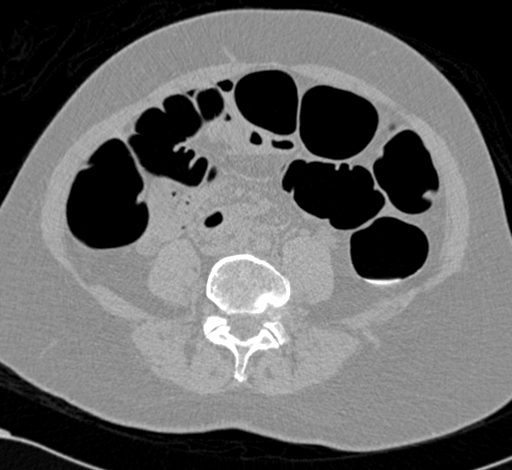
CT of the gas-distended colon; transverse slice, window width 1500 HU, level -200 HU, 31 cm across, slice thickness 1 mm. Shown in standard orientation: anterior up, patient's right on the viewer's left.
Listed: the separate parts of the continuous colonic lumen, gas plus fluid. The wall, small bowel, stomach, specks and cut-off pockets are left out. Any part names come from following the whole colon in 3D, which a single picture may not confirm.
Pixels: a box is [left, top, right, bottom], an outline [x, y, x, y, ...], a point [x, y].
Patient supine: fluid settles along the posterior wall.
Height: at the top of the iliac crests. Colon lumen: 8 pieces.
1. Loop of colon, on the patient's right: [67, 139, 147, 247]; 4.2 cm wide; gas-filled, no fluid.
2. Loop of colon, on the patient's right: outline [176, 95, 185, 97, 200, 118, 197, 129, 171, 148, 174, 153, 182, 147, 184, 153, 193, 152, 187, 164, 189, 170, 200, 158, 205, 159, 203, 175, 194, 185, 148, 170, 129, 142, 132, 136, 139, 134, 136, 124, 141, 116, 152, 108, 165, 113, 165, 100]; 2.4 cm wide; filled with gas.
3. Loop of colon, near the midline: [198, 89, 222, 119]; 1.4 cm wide; filled with gas.
4. Loop of colon, near the midline: [235, 71, 297, 133]; 3.4 cm wide; no fluid.
5. Loop of colon, on the patient's left: [283, 160, 383, 228]; 3.3 cm wide; no fluid.
6. Loop of colon, on the patient's left: [300, 86, 377, 158]; 4.2 cm wide; no fluid.
7. Loop of colon, on the patient's left: [351, 217, 427, 284]; 3.8 cm wide; 5% of it is fluid, tagged bright, near 400 HU, up to 5 mm deep, fluid at [364, 277, 402, 284].
8. Loop of colon, on the patient's left: [374, 130, 437, 212]; 3.3 cm wide; filled with gas.
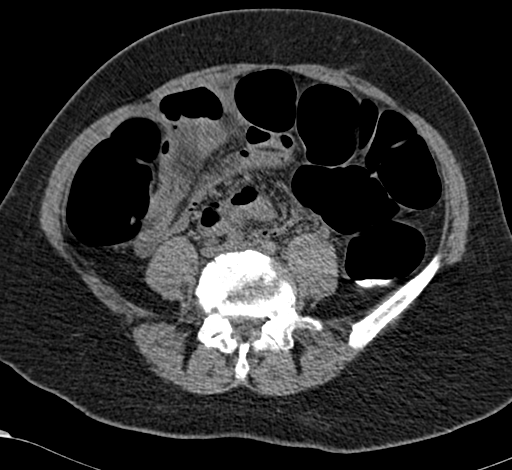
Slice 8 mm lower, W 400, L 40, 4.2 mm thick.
Colon lumen: 8 pieces.
1. Loop of colon, on the patient's right: [68, 140, 148, 243]; 4.2 cm wide; gas only.
2. Loop of colon, on the patient's right: [113, 122, 155, 158]; 1.8 cm wide; filled with gas.
3. Loop of colon, near the midline: [236, 71, 293, 130]; 3.1 cm wide; gas-filled, no fluid.
4. Loop of colon, on the patient's left: [293, 167, 395, 232]; 3.5 cm wide; no fluid.
5. Loop of colon, on the patient's left: [298, 86, 352, 163]; 3.3 cm wide; no fluid.
6. Loop of colon, on the patient's left: [346, 223, 423, 285]; 3.0 cm wide; 5% of it is fluid, contrast-tagged, about 450 HU, up to 6 mm deep, fluid at [356, 277, 389, 285].
7. Loop of colon, on the patient's left: [363, 102, 376, 142]; 0.8 cm wide; filled with gas.
8. Loop of colon, on the patient's left: outline [385, 112, 403, 118, 413, 131, 383, 146, 381, 152, 402, 148, 418, 137, 431, 159, 439, 194, 427, 206, 406, 205, 390, 192, 384, 182, 386, 173, 379, 171, 384, 166, 380, 156, 372, 169, 368, 163, 368, 155]; 3.0 cm wide; no fluid.
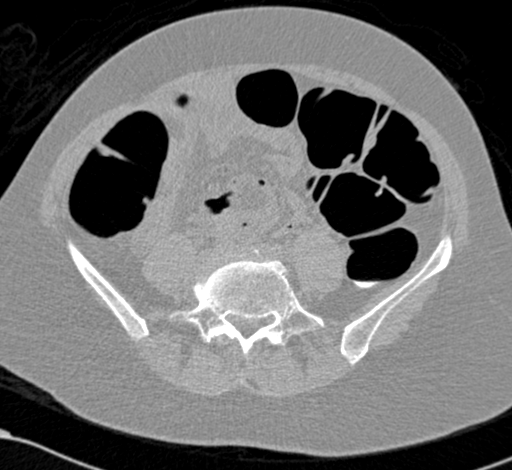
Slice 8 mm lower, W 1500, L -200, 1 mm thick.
Colon lumen: 7 pieces.
1. Loop of colon, on the patient's right: outline [136, 112, 152, 114, 162, 123, 167, 137, 165, 157, 152, 197, 144, 195, 141, 199, 144, 209, 140, 220, 129, 229, 100, 236, 72, 216, 71, 189, 94, 149, 100, 156, 130, 161, 102, 141, 120, 121]; 4.4 cm wide; filled with gas.
2. Loop of colon, near the midline: [237, 70, 297, 126]; 3.3 cm wide; gas-filled, no fluid.
3. Loop of colon, on the patient's left: [298, 88, 375, 167]; 3.7 cm wide; gas-filled, no fluid.
4. Loop of colon, on the patient's left: [313, 176, 329, 200]; 0.5 cm wide; filled with gas.
5. Loop of colon, on the patient's left: outline [346, 173, 377, 184, 373, 193, 375, 197, 380, 196, 384, 189, 387, 190, 404, 205, 404, 212, 389, 223, 348, 236, 335, 229, 321, 212, 320, 206, 334, 179]; 3.2 cm wide; gas only.
6. Loop of colon, on the patient's left: [347, 228, 416, 286]; 2.7 cm wide; fluid fills about 5%, tagged bright, near 560 HU, up to 5 mm deep, fluid at [353, 279, 377, 286].
7. Loop of colon, on the patient's left: outline [392, 111, 402, 115, 416, 129, 414, 140, 425, 147, 428, 159, 438, 173, 437, 183, 419, 196, 429, 196, 425, 201, 416, 202, 403, 196, 388, 184, 385, 174, 378, 179, 364, 170, 363, 163, 376, 145, 377, 135]; 2.9 cm wide; filled with gas.